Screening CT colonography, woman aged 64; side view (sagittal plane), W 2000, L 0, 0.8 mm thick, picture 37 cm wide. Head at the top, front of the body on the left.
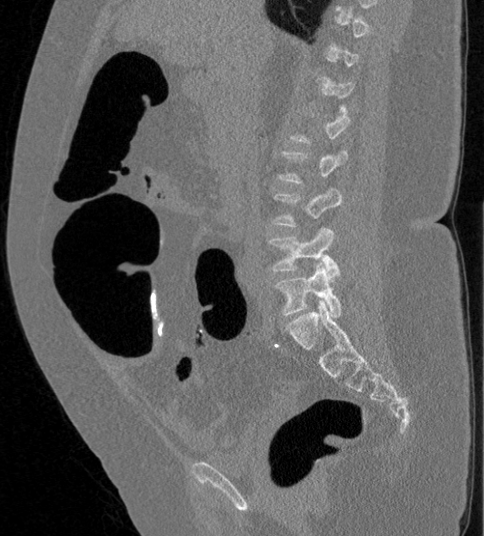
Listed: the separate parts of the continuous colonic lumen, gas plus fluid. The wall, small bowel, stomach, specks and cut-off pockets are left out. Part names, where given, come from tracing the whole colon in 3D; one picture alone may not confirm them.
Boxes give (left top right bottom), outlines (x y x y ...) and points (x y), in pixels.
Patient supine: fluid settles along the posterior wall.
The plane lies 2 cm right of the midline. The open lumen of the colon shows in 4 places.
1. Colonic loop: (53 194 164 356); 5.7 cm wide; fluid fills about 5%, contrast-tagged, about 640 HU, up to 13 mm deep, fluid at (148 289 164 346).
2. Colonic loop: outline (123 52 136 52 153 60 165 80 167 94 154 105 148 94 140 95 144 108 128 150 119 161 120 167 128 172 108 169 109 174 115 175 114 184 92 196 65 200 55 193 54 186 70 157 91 86 104 64); 4.3 cm wide; no fluid.
3. Colonic loop: (196 249 246 339); 2.9 cm wide; no fluid.
4. Colonic loop: outline (322 400 344 401 356 408 362 407 366 414 365 426 350 438 327 433 322 443 336 450 313 459 309 471 296 482 277 483 269 458 273 439 288 421); 3.5 cm wide; under 5% fluid, about 100 HU, up to 5 mm deep, fluid at (360 407 366 427).